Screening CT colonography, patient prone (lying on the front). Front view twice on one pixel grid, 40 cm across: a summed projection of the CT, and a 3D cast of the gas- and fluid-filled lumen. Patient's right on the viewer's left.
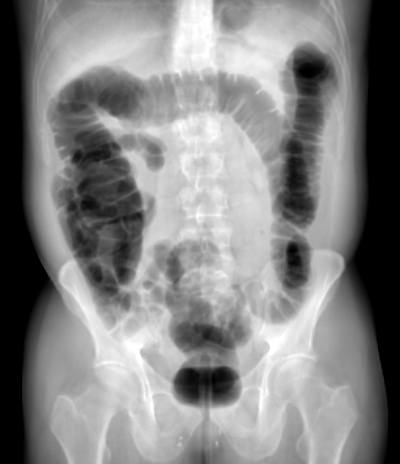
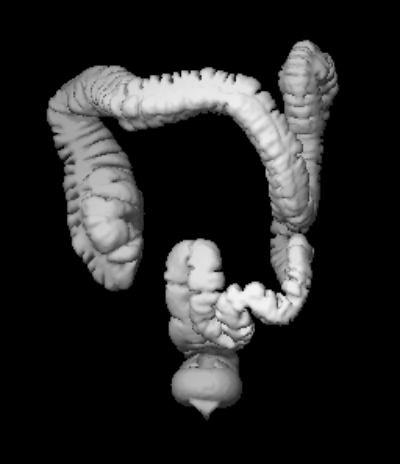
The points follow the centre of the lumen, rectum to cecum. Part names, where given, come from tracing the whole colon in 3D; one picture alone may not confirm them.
In pixels: boxes by their left, top, right and bottom edges, outlines as x,y pairs in turn, points as (x, y).
Rectum: (205, 410) to (226, 386) to (219, 383) to (213, 370).
Rectosigmoid region: (213, 370) to (205, 341) to (184, 331).
Sigmoid colon: (184, 331) to (194, 308) to (181, 276) to (200, 253) to (208, 287) to (203, 322) to (234, 339) to (234, 318) to (254, 301) to (287, 309) to (301, 274) to (301, 250).
Junction of the sigmoid and descending colon: (301, 250) to (295, 279) to (288, 264) to (285, 251).
Descending colon: (285, 251) to (297, 221) to (298, 185) to (302, 146) to (312, 108) to (315, 76).
Splenic flexure: (315, 76) to (312, 62) to (299, 89).
Transverse colon: (299, 89) to (304, 126) to (301, 166) to (299, 204) to (292, 204) to (285, 170) to (269, 135) to (246, 103) to (209, 93) to (170, 100) to (134, 109) to (117, 96) to (113, 91).
Hepatic flexure: (113, 91) to (85, 93) to (71, 111).
Ascending colon: (71, 111) to (87, 148) to (92, 156).
Cecum-ascending junction: (92, 156) to (103, 191).
Cecum: (103, 191) to (106, 223) to (105, 232).
Length along the centre, lowest rectum to cecum: 166 cm. Gas 1,870 mL, fluid 80 mL. The largest share of the fluid, 30 mL, is in the transverse colon. The lumen is widest in the cecum (4.9 cm). The splenic flexure is 19 cm and the hepatic flexure 15 cm above the top of the iliac crests.